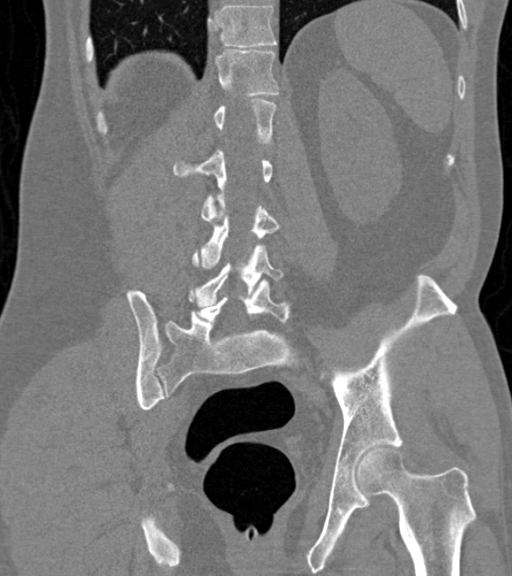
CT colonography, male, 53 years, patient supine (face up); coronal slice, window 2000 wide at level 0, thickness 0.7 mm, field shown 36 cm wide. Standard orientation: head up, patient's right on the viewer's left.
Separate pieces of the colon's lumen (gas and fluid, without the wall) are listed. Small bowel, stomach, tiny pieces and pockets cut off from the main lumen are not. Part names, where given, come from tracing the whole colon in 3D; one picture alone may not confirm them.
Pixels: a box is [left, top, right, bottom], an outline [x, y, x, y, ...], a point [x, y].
Colon lumen: 2 pieces.
Upper rectum or lowest sigmoid colon, across the midline, at outline [271, 382, 284, 386, 293, 401, 293, 413, 282, 426, 239, 432, 221, 440, 201, 459, 190, 457, 186, 451, 188, 432, 208, 398, 223, 390, 250, 389]: 3.2 cm wide, filled with gas. Rectum, across the midline, at [204, 443, 294, 532]: 5.2 cm wide, gas only.